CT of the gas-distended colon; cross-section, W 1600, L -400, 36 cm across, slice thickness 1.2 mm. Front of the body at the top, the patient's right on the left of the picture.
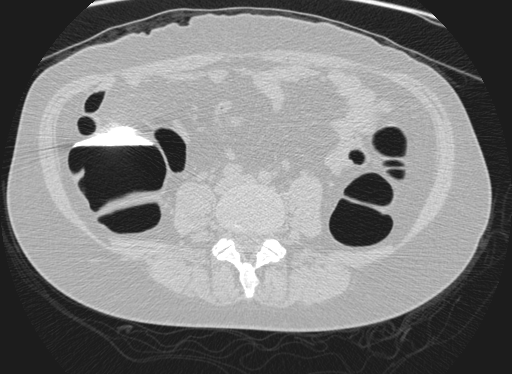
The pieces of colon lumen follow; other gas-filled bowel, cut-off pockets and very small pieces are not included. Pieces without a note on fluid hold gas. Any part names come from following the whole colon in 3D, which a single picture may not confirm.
Boxes give (left top right bottom), outlines (x y x y ...) and points (x y), in pixels.
Patient prone: fluid settles along the front wall.
The slice lies about 1 cm above the top of the iliac crests. The open lumen of the colon shows in 5 places.
| Part | Side | Place | Width | Content |
| --- | --- | --- | --- | --- |
| cecum | on the patient's right | outline (122 126 132 129 159 151 165 166 164 177 157 189 134 189 106 199 94 210 79 184 85 168 82 166 77 171 70 168 70 151 79 142) | 4.4 cm | fluid fills about 20%, tagged (1470 HU), up to 16 mm deep, fluid at (74 126 151 148) |
| cecum near the ascending colon | on the patient's right | (99 204 160 232) | 1.8 cm | gas |
| descending colon | on the patient's left | (330 199 391 245) | 2.9 cm | gas |
| descending colon near the sigmoid colon | on the patient's left | (344 173 392 204) | 2.0 cm | gas |
| junction of the sigmoid and descending colon | on the patient's left | (373 127 405 156) | 1.9 cm | gas |